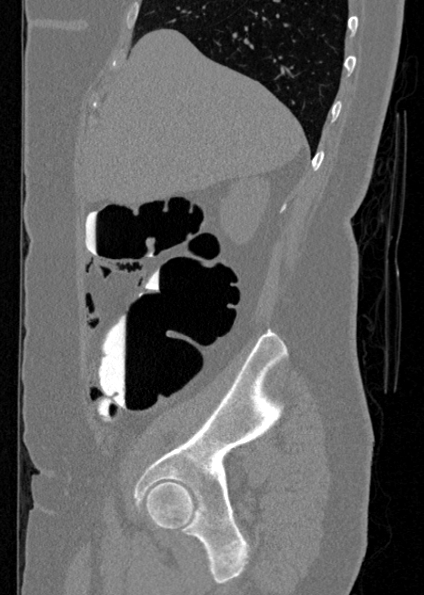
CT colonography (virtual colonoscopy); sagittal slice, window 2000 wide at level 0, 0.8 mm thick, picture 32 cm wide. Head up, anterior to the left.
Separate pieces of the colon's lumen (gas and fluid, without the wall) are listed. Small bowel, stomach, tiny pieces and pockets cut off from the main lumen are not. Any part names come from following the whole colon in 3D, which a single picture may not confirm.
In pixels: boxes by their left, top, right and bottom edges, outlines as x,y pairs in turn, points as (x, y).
Patient prone: fluid settles along the anterior wall.
The plane lies 8 cm right of the midline. Colon lumen: 3 pieces.
Right colic (hepatic) flexure at (l=85, t=197, r=202, b=258): 3.9 cm wide, about 10% fluid, tagged bright, near 860 HU, up to 13 mm deep, fluid at (l=85, t=210, r=101, b=254). Cecum near the ascending colon at outline (177,257,196,260,204,268,220,263,231,270,236,282,229,285,238,290,238,301,225,306,234,309,235,316,229,330,207,344,168,328,165,336,191,344,202,364,168,396,158,392,151,405,141,410,129,408,105,394,100,385,102,345,112,327,127,317,131,305,141,298,139,293,161,292,145,286,163,264): 5.4 cm wide, about 15% fluid, tagged (1010 HU), up to 22 mm deep, fluid at (l=145, t=271, r=160, b=290) and (l=98, t=317, r=127, b=405). Right colic (hepatic) flexure running into the ascending colon at (l=189, t=234, r=218, b=258): 1.7 cm wide, gas-filled, no fluid.